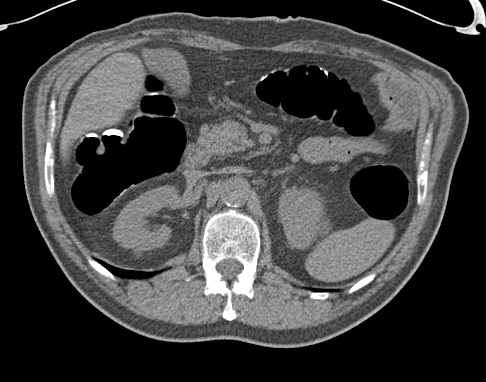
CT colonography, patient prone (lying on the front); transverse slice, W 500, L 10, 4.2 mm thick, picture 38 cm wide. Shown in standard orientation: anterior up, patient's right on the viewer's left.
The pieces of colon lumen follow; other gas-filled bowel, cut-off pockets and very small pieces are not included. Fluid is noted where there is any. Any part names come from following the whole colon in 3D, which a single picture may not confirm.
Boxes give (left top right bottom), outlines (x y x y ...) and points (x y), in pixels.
The slice lies about 11 cm above the iliac crests. 4 separate pieces of colon lumen.
1. Hepatic flexure, on the patient's right: outline (141 118 173 119 181 125 184 142 175 156 176 164 130 183 98 211 83 211 73 196 74 183 88 165 78 159 79 147 87 135 98 135 92 156 104 155 108 148 102 135 108 130 120 131 118 144 125 146); 3.7 cm wide; a little fluid, contrast-tagged, about 870 HU, up to 7 mm deep, fluid at (102 130 122 138).
2. Transverse colon near the hepatic flexure, on the patient's right: (144 97 172 114); 1.2 cm wide.
3. Transverse colon, on the patient's left: outline (297 67 304 67 306 77 310 75 309 69 315 67 326 80 332 75 339 82 343 81 357 97 369 121 369 128 355 133 348 129 348 120 343 124 337 123 334 120 339 111 337 106 328 118 317 112 300 116 287 111 280 98 274 104 258 94 258 85 269 76 282 73 289 77 291 70); 3.1 cm wide; gas, with bright residue at its wall.
4. Descending colon, on the patient's left: (351 167 406 218); 3.7 cm wide.
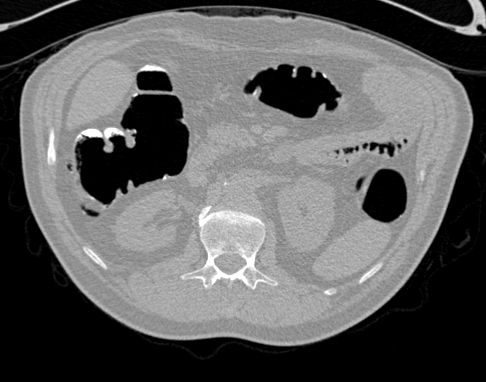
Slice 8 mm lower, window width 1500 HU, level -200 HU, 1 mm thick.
Colon lumen: 4 pieces.
1. Transverse colon running into the hepatic flexure, on the patient's right: outline (138 95 177 98 181 117 175 119 188 132 185 162 176 174 166 172 136 186 129 178 126 192 118 187 114 197 104 203 81 182 78 166 82 161 77 159 81 158 77 145 83 140 78 136 88 129 106 130 102 150 111 153 115 146 108 137 108 129 116 128 122 132 125 146 133 148 137 130 125 128 121 122); 4.0 cm wide; 5% of it is fluid, contrast-tagged, about 750 HU, up to 10 mm deep, fluid at (108 128 122 137) and (78 129 106 141).
2. Transverse colon, on the patient's right: (137 66 171 90); 1.8 cm wide; about 20% fluid, tagged (670 HU), up to 5 mm deep, fluid at (140 66 164 72).
3. Transverse colon, on the patient's left: outline (280 65 293 67 290 74 292 78 297 76 299 67 309 68 311 78 315 78 317 72 320 73 340 95 334 98 336 105 327 109 326 103 322 102 312 116 302 117 260 100 262 88 258 84 251 92 246 91 246 86 259 73 270 68 277 70); 3.0 cm wide.
4. Descending colon, on the patient's left: (363 169 405 221); 3.1 cm wide.
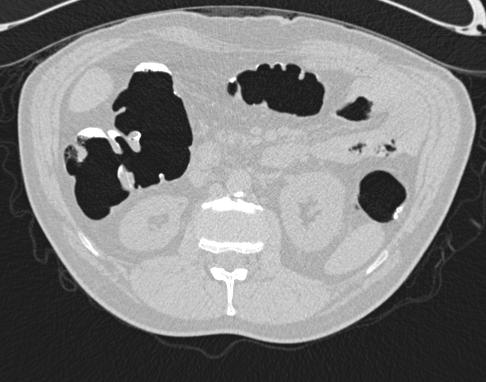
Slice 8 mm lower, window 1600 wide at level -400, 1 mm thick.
The open lumen of the colon shows in 4 places.
1. Stretch from the transverse colon to the ascending colon, on the patient's right: outline (142 63 168 70 191 132 188 162 178 177 166 179 160 172 156 183 144 187 135 187 134 173 121 163 116 176 127 196 104 216 91 218 77 201 77 180 67 161 81 163 88 155 85 139 78 139 87 128 110 131 115 154 123 150 114 131 133 152 141 151 142 134 136 129 125 134 115 125 127 108 114 110 113 104); 4.0 cm wide; about 5% fluid, tagged (820 HU), up to 11 mm deep, fluid at (135 63 168 73) and (79 128 110 141).
2. Transverse colon, near the midline: (228 82 236 94); 0.6 cm wide.
3. Transverse colon, on the patient's left: (237 64 323 115); 3.0 cm wide.
4. Descending colon, on the patient's left: (359 171 405 221); 3.2 cm wide; gas-filled; some tagged residue lies along the wall.